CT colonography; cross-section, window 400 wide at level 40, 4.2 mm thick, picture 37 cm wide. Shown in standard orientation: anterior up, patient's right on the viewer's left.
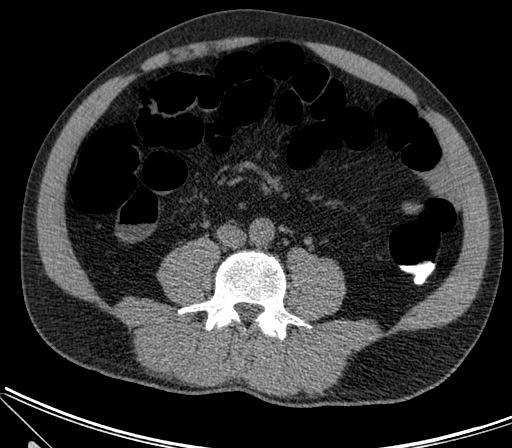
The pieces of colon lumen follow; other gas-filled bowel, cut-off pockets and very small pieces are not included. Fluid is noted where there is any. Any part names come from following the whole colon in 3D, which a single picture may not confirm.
Boxes give (left top right bottom), outlines (x y x y ...) and points (x y), in pixels.
The fluid lies against the back wall of the bowel, so the patient is supine.
Level: about 2 cm above the iliac crests. Colon lumen: 2 pieces.
1. Ascending colon, on the patient's right: (73 130 136 211); 3.7 cm wide.
2. Descending colon, on the patient's left: (391 223 438 283); 2.9 cm wide; 25% of it is fluid, contrast-tagged, about 530 HU, up to 20 mm deep, fluid at (399 257 433 283).